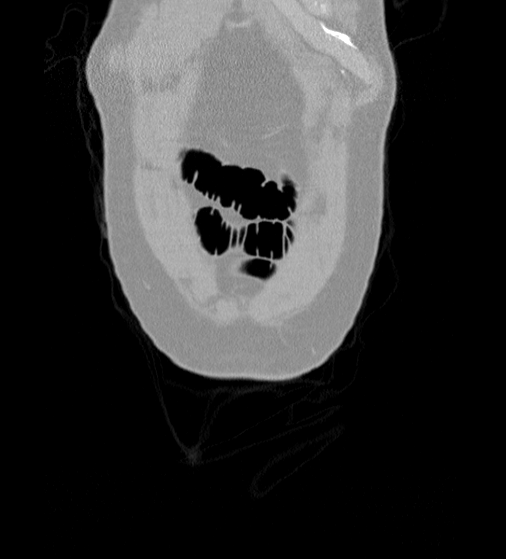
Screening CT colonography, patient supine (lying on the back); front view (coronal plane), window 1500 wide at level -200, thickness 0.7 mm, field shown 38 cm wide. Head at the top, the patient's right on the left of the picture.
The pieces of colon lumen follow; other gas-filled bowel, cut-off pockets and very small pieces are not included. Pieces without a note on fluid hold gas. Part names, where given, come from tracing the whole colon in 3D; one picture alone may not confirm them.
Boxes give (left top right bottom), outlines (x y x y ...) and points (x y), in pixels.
The open lumen of the colon shows in one place.
1. Transverse colon, across the midline: outline (191 151 212 156 222 167 235 166 260 171 264 178 260 183 262 187 268 182 274 182 276 189 282 193 286 182 289 182 287 184 292 186 294 194 292 196 293 209 287 206 288 215 283 219 262 218 259 214 251 219 243 217 240 212 241 203 235 208 234 199 231 200 229 206 223 206 219 195 215 198 215 194 212 193 209 197 207 190 204 194 197 189 195 185 199 173 197 169 193 172 190 182 183 177 184 159); 2.5 cm wide.